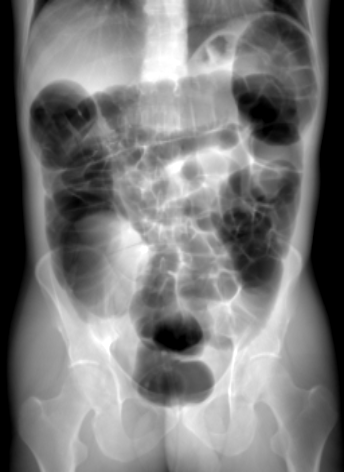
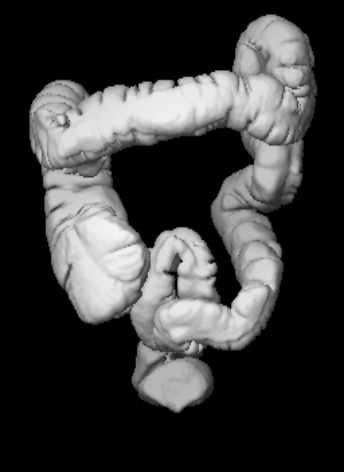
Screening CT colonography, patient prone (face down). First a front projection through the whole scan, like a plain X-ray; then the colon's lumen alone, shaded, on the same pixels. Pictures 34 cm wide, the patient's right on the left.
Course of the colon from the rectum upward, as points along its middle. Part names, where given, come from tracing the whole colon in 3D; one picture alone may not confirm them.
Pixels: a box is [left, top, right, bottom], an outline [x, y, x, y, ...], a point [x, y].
Rectum: [181, 402] to [201, 385] to [171, 380] to [159, 366].
Upper rectum or lowest sigmoid colon: [159, 366] to [176, 336] to [163, 325].
Sigmoid colon: [163, 325] to [150, 297] to [161, 261] to [190, 245] to [196, 281] to [196, 308] to [192, 341] to [175, 325] to [212, 326] to [245, 325] to [262, 292].
Junction of the sigmoid and descending colon: [262, 292] to [259, 270] to [251, 243] to [241, 230].
Descending colon: [241, 230] to [237, 198] to [268, 193] to [279, 167] to [280, 146] to [265, 132] to [264, 104] to [256, 71] to [257, 50].
Left colic (splenic) flexure: [257, 50] to [281, 39] to [293, 73].
Transverse colon: [293, 73] to [290, 111] to [274, 121] to [243, 106] to [205, 106] to [167, 114] to [130, 121] to [96, 137] to [64, 146] to [53, 131].
Hepatic flexure: [53, 131] to [58, 106] to [73, 118].
Ascending colon: [73, 118] to [75, 154] to [75, 193] to [84, 226] to [85, 239].
Cecum-ascending junction: [85, 239] to [96, 270].
Cecum: [96, 270] to [123, 286].
Centerline length 171 cm. Lumen volume: 3,010 mL gas, 300 mL fluid. The lumen is widest in the ascending colon (5.9 cm). The splenic flexure is 20 cm and the hepatic flexure 13 cm above the iliac crests.